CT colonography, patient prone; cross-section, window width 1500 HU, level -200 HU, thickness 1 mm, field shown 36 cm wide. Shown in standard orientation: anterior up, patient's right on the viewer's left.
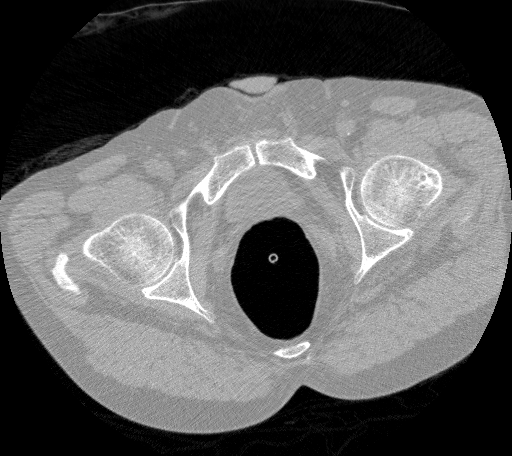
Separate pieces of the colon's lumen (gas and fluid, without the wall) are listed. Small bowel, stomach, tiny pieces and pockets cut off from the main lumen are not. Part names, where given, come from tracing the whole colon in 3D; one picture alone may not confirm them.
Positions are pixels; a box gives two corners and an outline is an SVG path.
Height: about 15 cm below the iliac crests. Colon lumen: one piece.
Rectum, near the midline, at x1=231 y1=218 x2=318 y2=338: 6.0 cm wide, gas-filled, no fluid.